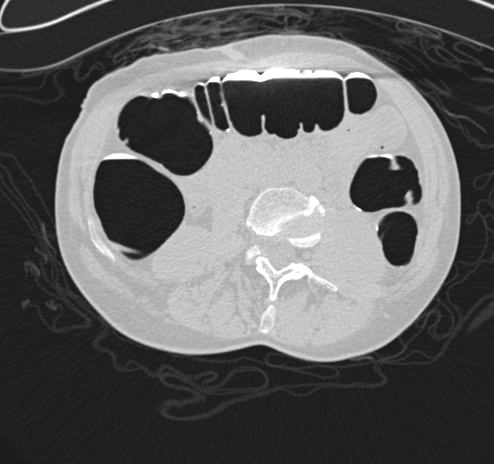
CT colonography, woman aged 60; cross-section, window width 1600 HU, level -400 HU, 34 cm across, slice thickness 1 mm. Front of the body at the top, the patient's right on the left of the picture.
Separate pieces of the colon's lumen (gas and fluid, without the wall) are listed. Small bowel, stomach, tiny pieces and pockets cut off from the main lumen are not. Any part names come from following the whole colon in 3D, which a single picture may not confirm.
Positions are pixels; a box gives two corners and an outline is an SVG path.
Position: prone, as the fluid layers on the front side.
The slice lies about 5 cm above the iliac crests. Colon lumen: 5 pieces.
1. Ascending colon, on the patient's right: x1=94 y1=154 x2=184 y2=258; 5.5 cm wide; under 5% fluid, tagged (930 HU), up to 4 mm deep, fluid at x1=105 y1=154 x2=134 y2=159.
2. Transverse colon, on the patient's right: x1=118 y1=90 x2=212 y2=174; 4.5 cm wide; a little fluid, contrast-tagged, about 640 HU, up to 6 mm deep, fluid at x1=150 y1=90 x2=185 y2=98.
3. Transverse colon, across the midline: x1=195 y1=68 x2=375 y2=137; 3.8 cm wide; 15% of it is fluid, tagged (1320 HU), fluid at x1=207 y1=68 x2=368 y2=86.
4. Transverse colon, on the patient's left: x1=350 y1=154 x2=420 y2=211; 3.1 cm wide; a trace of fluid.
5. Descending colon, on the patient's left: x1=378 y1=212 x2=416 y2=264; 2.3 cm wide; gas only.